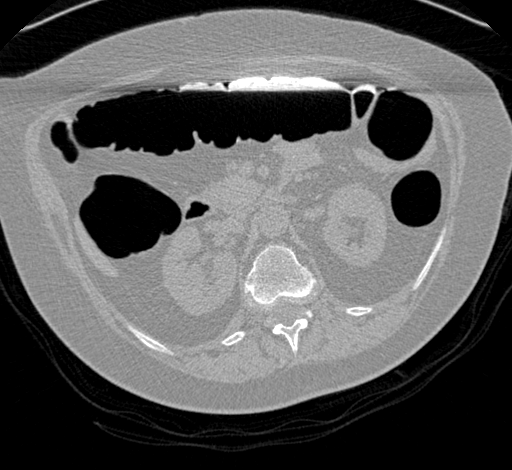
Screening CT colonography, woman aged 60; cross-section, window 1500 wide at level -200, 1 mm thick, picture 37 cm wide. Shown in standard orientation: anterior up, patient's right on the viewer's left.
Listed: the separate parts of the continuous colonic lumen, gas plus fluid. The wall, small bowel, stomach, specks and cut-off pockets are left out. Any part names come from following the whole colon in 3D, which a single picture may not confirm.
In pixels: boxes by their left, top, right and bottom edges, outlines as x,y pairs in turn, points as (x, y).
Patient prone (lying on the front): fluid settles along the front wall.
The slice lies about 12 cm above the top of the iliac crests. The open lumen of the colon shows in 4 places.
1. Colon, across the midline: (l=73, t=76, r=374, b=154); 4.4 cm wide; about 15% fluid, tagged bright, near 550 HU, up to 14 mm deep, fluid at (l=178, t=76, r=374, b=94).
2. Colon, on the patient's right: (l=80, t=175, r=180, b=257); 5.4 cm wide; no fluid.
3. Colon, on the patient's left: (l=368, t=91, r=431, b=159); 4.2 cm wide; no fluid.
4. Colon, on the patient's left: (l=392, t=171, r=440, b=225); 3.4 cm wide; no fluid.